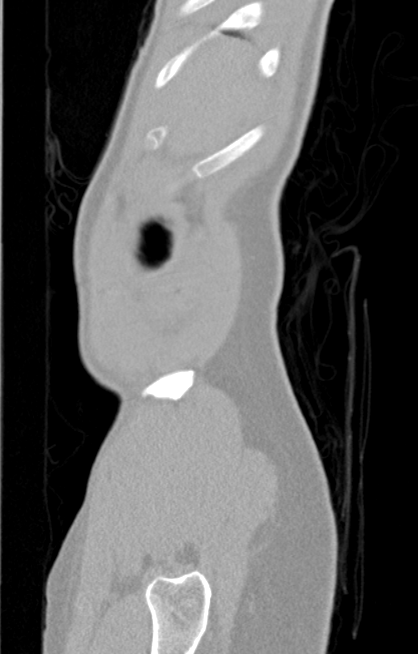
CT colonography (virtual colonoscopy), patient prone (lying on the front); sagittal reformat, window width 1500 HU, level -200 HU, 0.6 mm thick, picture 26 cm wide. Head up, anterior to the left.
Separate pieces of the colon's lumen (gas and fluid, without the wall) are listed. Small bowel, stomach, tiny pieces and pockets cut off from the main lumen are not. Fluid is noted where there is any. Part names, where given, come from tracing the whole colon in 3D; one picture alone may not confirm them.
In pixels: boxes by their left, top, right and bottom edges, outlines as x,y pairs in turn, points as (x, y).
The plane lies 12 cm right of the midline. Colon lumen: one piece.
1. Colonic loop: (l=141, t=223, r=168, b=264); 1.5 cm wide.